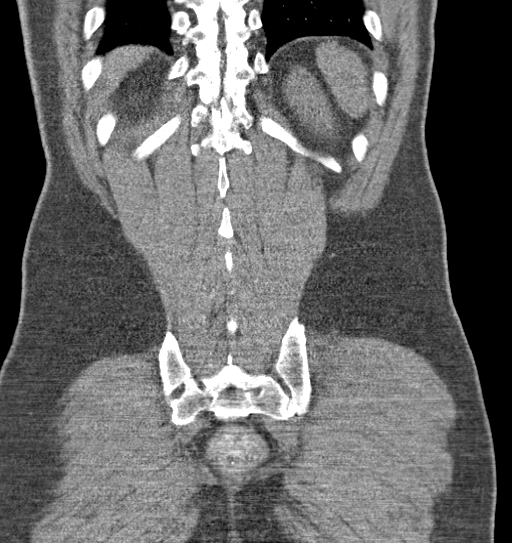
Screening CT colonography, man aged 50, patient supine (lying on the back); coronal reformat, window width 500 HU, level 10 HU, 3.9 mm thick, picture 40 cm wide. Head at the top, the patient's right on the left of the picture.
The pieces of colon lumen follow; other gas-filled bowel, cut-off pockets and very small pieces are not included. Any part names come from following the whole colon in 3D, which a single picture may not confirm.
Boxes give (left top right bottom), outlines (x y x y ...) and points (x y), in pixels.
One piece of colon lumen.
1. Rectum, near the midline: (205 423 268 478); 3.7 cm wide; filled with fluid, untagged (100 HU).